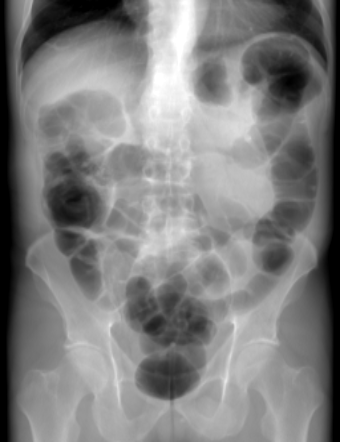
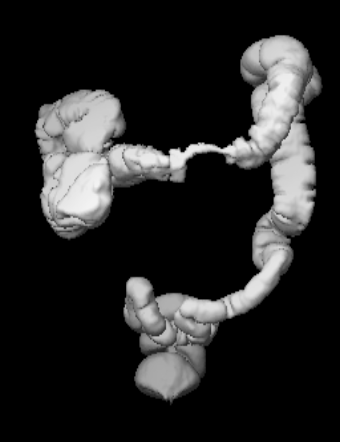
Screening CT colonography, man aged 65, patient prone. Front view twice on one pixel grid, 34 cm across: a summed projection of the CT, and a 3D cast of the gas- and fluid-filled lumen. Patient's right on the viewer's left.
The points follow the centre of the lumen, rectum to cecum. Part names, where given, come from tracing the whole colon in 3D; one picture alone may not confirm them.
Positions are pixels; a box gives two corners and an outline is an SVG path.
Rectum: (x=169, y=394) -> (x=180, y=359) -> (x=155, y=337) -> (x=160, y=323).
Rectosigmoid region: (x=160, y=323) -> (x=194, y=319) -> (x=165, y=305).
Sigmoid colon: (x=165, y=305) -> (x=136, y=309) -> (x=138, y=286) -> (x=152, y=319) -> (x=164, y=334) -> (x=198, y=327) -> (x=201, y=331) -> (x=187, y=310) -> (x=222, y=308) -> (x=253, y=295) -> (x=272, y=273).
Junction of the sigmoid and descending colon: (x=272, y=273) -> (x=274, y=259) -> (x=270, y=240) -> (x=272, y=222).
Descending colon: (x=272, y=222) -> (x=292, y=220) -> (x=297, y=193) -> (x=294, y=156) -> (x=282, y=120) -> (x=278, y=95) -> (x=298, y=84) -> (x=266, y=72) -> (x=259, y=62).
Splenic flexure: (x=259, y=62) -> (x=281, y=49) -> (x=292, y=75) -> (x=291, y=81).
Transverse colon: (x=291, y=81) -> (x=279, y=110) -> (x=261, y=144) -> (x=229, y=151) -> (x=192, y=152) -> (x=157, y=166) -> (x=131, y=166) -> (x=104, y=167) -> (x=89, y=140) -> (x=98, y=115) -> (x=90, y=113).
Right colic (hepatic) flexure: (x=90, y=113) -> (x=57, y=120) -> (x=53, y=135).
Ascending colon: (x=53, y=135) -> (x=73, y=167) -> (x=85, y=202) -> (x=71, y=211) -> (x=71, y=207).
Cecum-ascending junction: (x=71, y=207) -> (x=75, y=192).
Cecum: (x=75, y=192) -> (x=87, y=204).
Length along the centre, lowest rectum to cecum: 172 cm. Gas 1,500 mL, fluid 50 mL. Widest in the descending colon, 3.5 cm. The splenic flexure is 17 cm and the hepatic flexure 10 cm above the iliac crests.